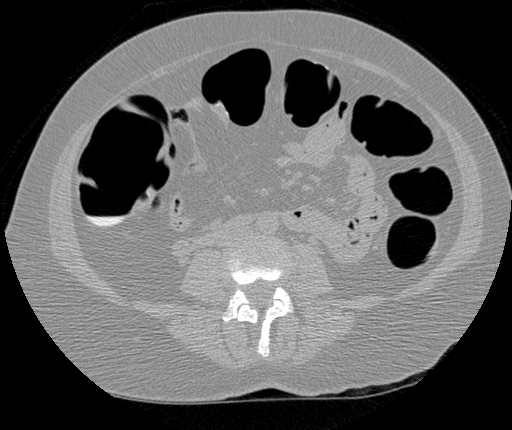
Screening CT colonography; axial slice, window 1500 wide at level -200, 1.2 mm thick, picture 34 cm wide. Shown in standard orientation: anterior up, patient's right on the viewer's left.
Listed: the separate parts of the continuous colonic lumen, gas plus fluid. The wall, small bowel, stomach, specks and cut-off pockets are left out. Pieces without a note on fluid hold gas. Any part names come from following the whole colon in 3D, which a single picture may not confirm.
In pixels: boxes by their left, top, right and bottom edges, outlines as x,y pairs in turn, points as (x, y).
Patient supine (lying on the back): fluid settles along the back wall.
Height: about 3 cm above the top of the iliac crests. The open lumen of the colon shows in 7 places.
1. Ascending colon near the cecum, on the patient's right: (l=79, t=108, r=168, b=225); 4.6 cm wide; 5% of it is fluid, tagged bright, near 400 HU, up to 8 mm deep, fluid at (l=87, t=214, r=124, b=225).
2. Upper cecum or lowest ascending colon, on the patient's right: outline (135,96,148,96,157,101,161,105,166,114,166,123,156,118,155,115,140,108,135,103,132,102,131,99); 1.0 cm wide.
3. Transverse colon, near the midline: (l=202, t=49, r=270, b=125); 3.5 cm wide.
4. Transverse colon, on the patient's left: (l=285, t=60, r=339, b=126); 2.9 cm wide.
5. Transverse colon, on the patient's left: (l=351, t=96, r=432, b=156); 3.3 cm wide.
6. Descending colon, on the patient's left: (l=388, t=217, r=434, b=267); 2.9 cm wide.
7. Transverse colon, on the patient's left: (l=389, t=167, r=451, b=214); 2.8 cm wide.